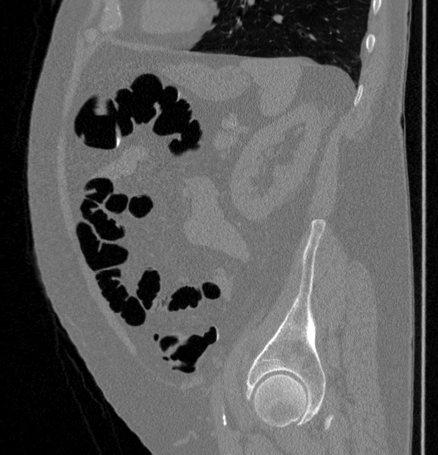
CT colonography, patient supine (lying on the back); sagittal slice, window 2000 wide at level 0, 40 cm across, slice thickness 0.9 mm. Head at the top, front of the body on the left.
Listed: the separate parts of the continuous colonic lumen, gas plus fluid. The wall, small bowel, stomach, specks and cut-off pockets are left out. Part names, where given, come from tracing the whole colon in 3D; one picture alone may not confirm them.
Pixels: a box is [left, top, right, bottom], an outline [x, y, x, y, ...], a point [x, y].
The plane lies 8 cm left of the midline. The open lumen of the colon shows in 3 places.
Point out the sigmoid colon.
[161, 336, 176, 349], 0.9 cm wide, gas-filled, no fluid; outline [212, 327, 215, 330, 215, 339, 213, 342, 208, 343, 200, 355, 196, 358, 192, 365, 193, 370, 188, 372, 180, 369, 180, 367, 187, 364, 178, 358, 173, 359, 171, 356, 180, 346, 186, 345, 191, 336, 194, 335, 203, 337, 205, 333, 207, 333], 1.7 cm wide, gas-filled; some tagged residue lies along the wall.
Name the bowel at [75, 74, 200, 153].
Stretch from the descending colon to the transverse colon, 2.8 cm wide, under 5% fluid, tagged (780 HU), up to 5 mm deep, fluid at [115, 137, 119, 145].